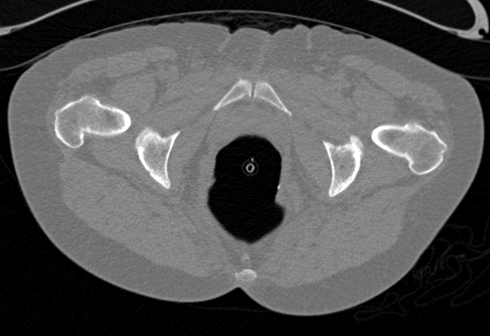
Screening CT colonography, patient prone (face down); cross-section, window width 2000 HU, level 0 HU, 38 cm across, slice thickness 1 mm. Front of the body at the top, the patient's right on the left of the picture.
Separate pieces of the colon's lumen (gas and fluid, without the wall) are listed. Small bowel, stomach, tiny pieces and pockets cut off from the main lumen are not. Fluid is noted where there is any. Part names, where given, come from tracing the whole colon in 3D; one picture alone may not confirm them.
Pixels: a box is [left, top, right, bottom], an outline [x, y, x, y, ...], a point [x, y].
The slice lies about 15 cm below the iliac crests. The open lumen of the colon shows in one place.
1. Rectum, near the midline: [209, 136, 282, 241]; 5.0 cm wide.